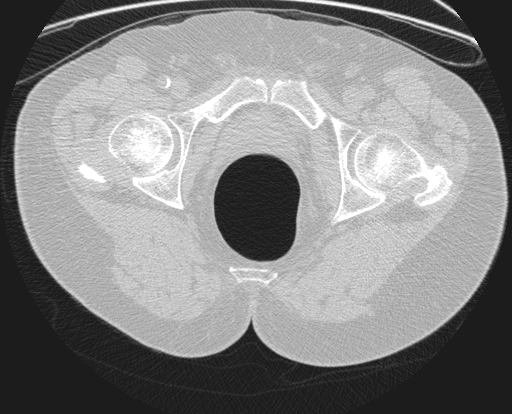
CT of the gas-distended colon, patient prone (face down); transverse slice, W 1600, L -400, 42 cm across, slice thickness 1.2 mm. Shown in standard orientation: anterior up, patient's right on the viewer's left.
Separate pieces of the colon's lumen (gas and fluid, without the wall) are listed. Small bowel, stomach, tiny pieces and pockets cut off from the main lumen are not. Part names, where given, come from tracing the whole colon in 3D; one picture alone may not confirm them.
Pixels: a box is [left, top, right, bottom], an outline [x, y, x, y, ...], a point [x, y].
Height: about 16 cm below the top of the iliac crests. One piece of colon lumen.
1. Rectum, across the midline: [214, 155, 299, 260]; 6.8 cm wide; gas only.
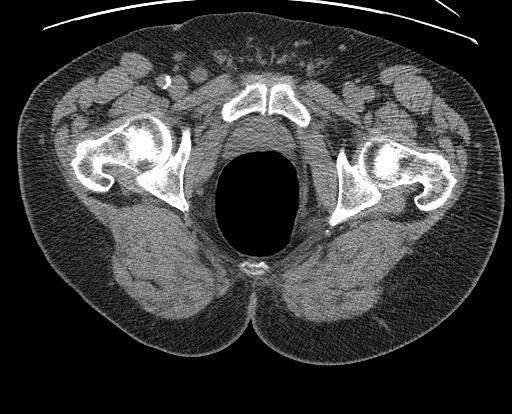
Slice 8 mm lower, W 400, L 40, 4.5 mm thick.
One piece of colon lumen.
1. Rectum, near the midline: [217, 153, 297, 254]; 6.5 cm wide; filled with gas.
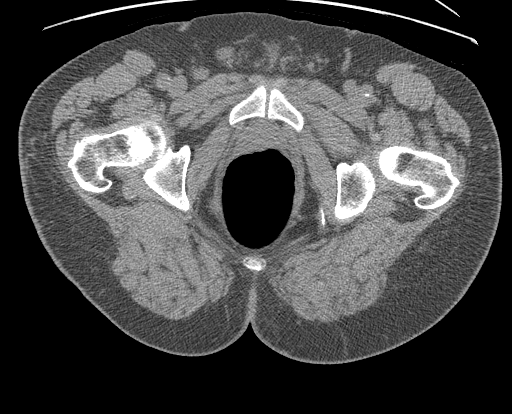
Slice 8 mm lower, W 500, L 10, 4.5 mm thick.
Colon lumen: one piece.
1. Rectum, near the midline: [224, 150, 292, 245]; 5.6 cm wide; no fluid.